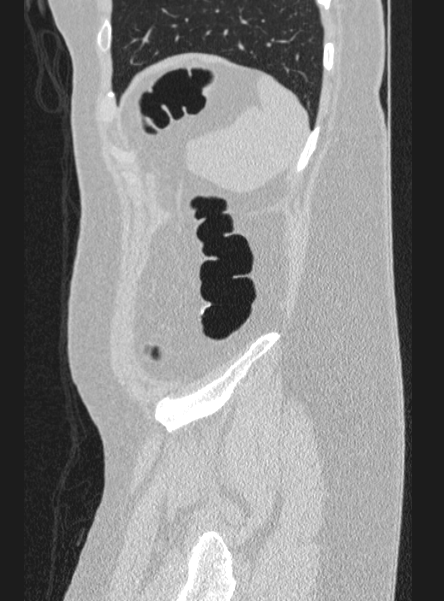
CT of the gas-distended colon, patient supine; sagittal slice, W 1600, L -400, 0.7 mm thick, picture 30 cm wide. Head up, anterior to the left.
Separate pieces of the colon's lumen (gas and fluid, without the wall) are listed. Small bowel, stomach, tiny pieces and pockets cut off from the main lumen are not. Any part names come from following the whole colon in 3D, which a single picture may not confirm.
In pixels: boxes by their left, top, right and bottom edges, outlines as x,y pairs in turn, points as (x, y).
The plane lies 11 cm left of the midline. The open lumen of the colon shows in 2 places.
1. Splenic flexure: outline (180,69,186,70,190,78,192,70,209,72,208,82,200,88,204,104,195,113,188,112,187,107,182,105,180,108,182,115,174,118,169,108,162,103,160,107,168,117,168,122,159,127,151,117,142,112,143,94,152,93,155,84,166,73); 2.4 cm wide; filled with gas.
2. Descending colon: outline (196,198,225,202,221,213,229,216,231,230,222,235,242,236,251,254,250,270,231,277,246,277,252,282,255,295,248,316,218,339,205,334,202,319,213,304,201,293,200,273,205,261,219,258,203,251,204,242,197,231,207,218,196,217,197,208,192,206); 2.6 cm wide; gas-filled, no fluid.